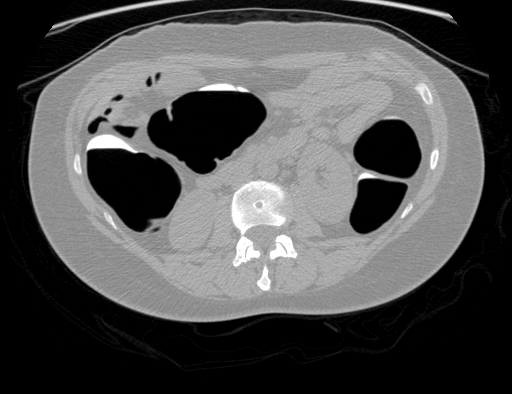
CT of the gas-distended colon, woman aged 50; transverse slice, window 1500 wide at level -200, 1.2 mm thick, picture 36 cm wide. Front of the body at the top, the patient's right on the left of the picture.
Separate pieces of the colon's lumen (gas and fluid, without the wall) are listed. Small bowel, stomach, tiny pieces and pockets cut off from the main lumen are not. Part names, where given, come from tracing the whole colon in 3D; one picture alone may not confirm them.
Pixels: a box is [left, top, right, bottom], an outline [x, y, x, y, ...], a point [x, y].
Position: prone (face down), as the fluid layers on the anterior side.
Level: about 8 cm above the top of the iliac crests. 4 separate pieces of colon lumen.
1. Ascending colon near the cecum, on the patient's right: outline [101, 135, 114, 136, 139, 153, 162, 160, 176, 174, 180, 189, 172, 207, 164, 216, 148, 218, 140, 231, 127, 225, 90, 181, 87, 147]; 4.5 cm wide; fluid fills about 10%, tagged (1010 HU), up to 13 mm deep, fluid at [87, 135, 138, 153].
2. Transverse colon near the right colic (hepatic) flexure, on the patient's right: outline [216, 84, 248, 90, 262, 104, 265, 116, 228, 155, 214, 157, 215, 166, 201, 173, 157, 146, 150, 138, 148, 125, 151, 117, 163, 109, 172, 121, 174, 101]; 4.9 cm wide; 5% of it is fluid, contrast-tagged, about 840 HU, up to 6 mm deep, fluid at [197, 84, 248, 92].
3. Descending colon, on the patient's left: outline [363, 173, 372, 174, 379, 180, 406, 185, 394, 212, 379, 226, 367, 232, 357, 231, 350, 221, 358, 196, 359, 176]; 2.9 cm wide; fluid fills about 5%, tagged bright, near 580 HU, up to 6 mm deep, fluid at [359, 173, 375, 180].
4. Transverse colon, on the patient's left: [354, 120, 420, 177]; 3.8 cm wide; no fluid.